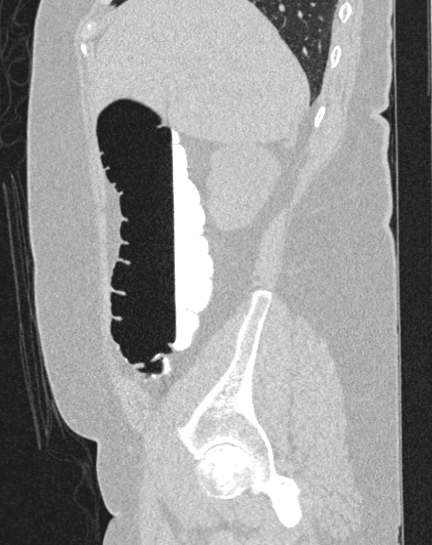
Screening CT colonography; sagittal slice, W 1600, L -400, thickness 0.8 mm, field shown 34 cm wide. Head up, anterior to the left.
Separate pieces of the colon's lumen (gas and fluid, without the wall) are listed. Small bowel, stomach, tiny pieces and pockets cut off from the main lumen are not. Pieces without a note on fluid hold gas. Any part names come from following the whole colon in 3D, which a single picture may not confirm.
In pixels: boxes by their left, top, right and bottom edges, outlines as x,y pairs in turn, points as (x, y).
The fluid lies against the posterior wall of the bowel, so the patient is supine (lying on the back).
The plane lies 9 cm right of the midline. The open lumen of the colon shows in one place.
1. Ascending colon: (l=97, t=99, r=212, b=372); 6.5 cm wide; fluid fills about 30%, tagged (860 HU), up to 34 mm deep, fluid at (l=169, t=130, r=212, b=348) and (l=160, t=359, r=168, b=372).